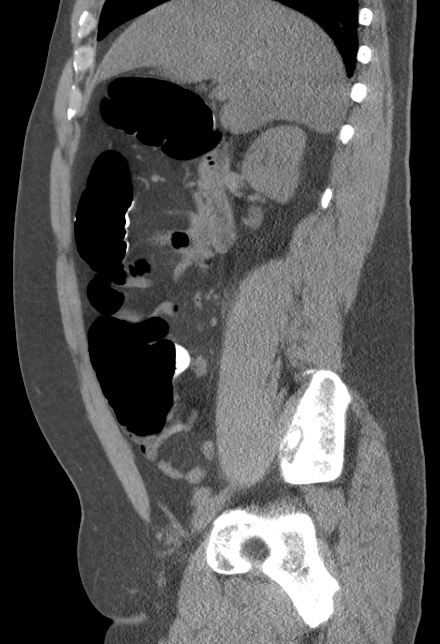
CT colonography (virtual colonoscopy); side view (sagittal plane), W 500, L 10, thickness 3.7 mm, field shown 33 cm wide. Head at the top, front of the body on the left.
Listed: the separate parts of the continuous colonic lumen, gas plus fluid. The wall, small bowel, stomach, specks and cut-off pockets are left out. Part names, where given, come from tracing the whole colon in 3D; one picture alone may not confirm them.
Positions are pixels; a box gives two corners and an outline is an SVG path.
Patient supine: fluid settles along the back wall.
The plane lies 5 cm right of the midline. The open lumen of the colon shows in 3 places.
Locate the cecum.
Outline M104 317L137 329L157 319L165 331L144 343L177 344L189 357L186 367L168 379L170 401L158 429L142 433L131 429L127 421L122 423L104 392L90 352V330Z, 5.0 cm wide, fluid fills about 5%, contrast-tagged, about 740 HU, up to 14 mm deep, fluid at x1=171 y1=344 x2=189 y2=376.
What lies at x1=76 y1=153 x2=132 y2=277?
Transverse colon, 3.7 cm wide, under 5% fluid, tagged (680 HU), up to 4 mm deep, fluid at x1=125 y1=203 x2=132 y2=211 and x1=123 y1=214 x2=128 y2=225.
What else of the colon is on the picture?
Transverse colon near the hepatic flexure, x1=104 y1=79 x2=217 y2=157, 4.1 cm wide, no fluid.